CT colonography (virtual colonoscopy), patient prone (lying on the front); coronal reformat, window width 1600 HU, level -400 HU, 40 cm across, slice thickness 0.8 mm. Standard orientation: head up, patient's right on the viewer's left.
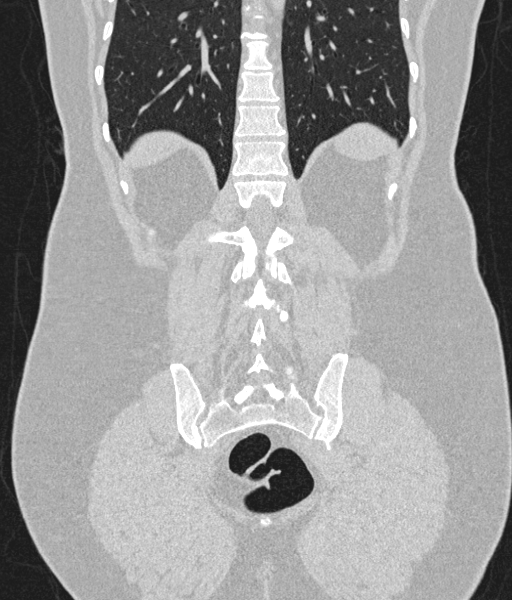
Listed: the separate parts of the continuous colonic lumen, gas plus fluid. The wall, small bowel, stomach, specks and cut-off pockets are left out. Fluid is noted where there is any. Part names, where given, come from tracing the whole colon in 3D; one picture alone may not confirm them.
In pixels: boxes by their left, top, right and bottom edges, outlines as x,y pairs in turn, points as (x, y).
2 separate pieces of colon lumen.
1. Sigmoid colon, near the midline: outline (257,433,265,435,268,438,268,450,242,473,239,474,234,472,230,468,229,463,233,448,241,440); 2.1 cm wide.
2. Rectosigmoid region, near the midline: outline (278,448,290,449,302,461,312,478,312,488,309,494,292,505,274,511,249,509,245,503,246,497,262,486,269,490,269,479,282,471,272,467,261,477,252,478,250,474,260,464,264,465); 2.7 cm wide.